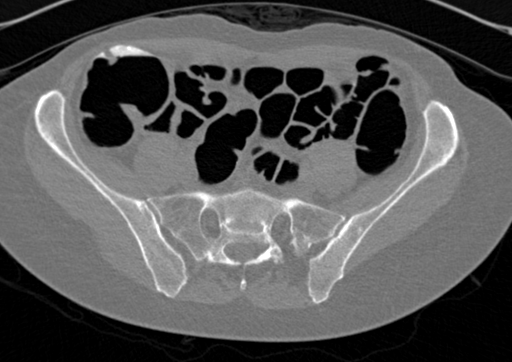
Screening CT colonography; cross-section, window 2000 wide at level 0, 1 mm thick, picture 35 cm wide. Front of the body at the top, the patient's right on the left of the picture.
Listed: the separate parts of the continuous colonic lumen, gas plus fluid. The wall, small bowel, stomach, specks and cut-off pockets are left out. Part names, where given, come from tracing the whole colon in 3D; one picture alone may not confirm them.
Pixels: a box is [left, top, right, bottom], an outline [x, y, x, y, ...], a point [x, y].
The fluid lies against the front wall of the bowel, so the patient is prone (lying on the front).
Height: about 5 cm below the iliac crests. The open lumen of the colon shows in 5 places.
1. Cecum near the ascending colon, on the patient's right: [80, 46, 167, 145]; 3.9 cm wide; 10% of it is fluid, tagged bright, near 680 HU, up to 10 mm deep, fluid at [96, 46, 152, 59].
2. Sigmoid colon, near the midline: outline [248, 109, 255, 114, 255, 125, 245, 137, 241, 149, 231, 148, 236, 156, 232, 170, 222, 180, 205, 181, 200, 177, 195, 155, 197, 148, 205, 141, 209, 126, 226, 114, 235, 116, 238, 112]; 2.6 cm wide; gas only.
3. Sigmoid colon, near the midline: outline [268, 152, 278, 157, 278, 160, 270, 179, 267, 179, 264, 174, 266, 169, 265, 167, 259, 171, 255, 166, 256, 159]; 1.0 cm wide; gas-filled, no fluid.
4. Sigmoid colon, near the midline: [276, 161, 297, 182]; 1.1 cm wide; no fluid.
5. Junction of the sigmoid and descending colon, on the patient's left: [356, 90, 405, 172]; 3.0 cm wide; gas-filled, no fluid.